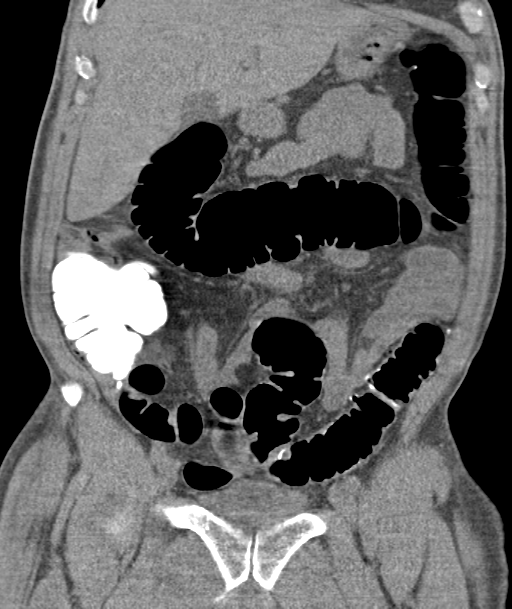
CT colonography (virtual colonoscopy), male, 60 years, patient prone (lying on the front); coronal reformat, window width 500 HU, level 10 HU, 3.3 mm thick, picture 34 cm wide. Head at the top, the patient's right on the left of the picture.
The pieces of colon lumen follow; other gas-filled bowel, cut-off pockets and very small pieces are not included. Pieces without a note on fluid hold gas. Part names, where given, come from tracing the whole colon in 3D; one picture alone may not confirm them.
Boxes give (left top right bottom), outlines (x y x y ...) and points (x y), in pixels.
The open lumen of the colon shows in 8 places.
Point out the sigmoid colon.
Near the midline, outline (275 319 296 323 307 330 320 343 324 360 319 374 311 377 313 383 319 383 317 394 306 403 293 397 290 403 299 407 297 412 279 411 274 415 277 422 285 424 294 419 297 426 286 434 286 441 274 445 261 458 255 449 260 433 257 429 249 432 245 426 247 398 262 384 282 393 284 387 272 378 297 376 293 368 274 370 274 364 262 362 261 352 253 347 256 331 264 322), 3.0 cm wide; on the patient's left, outline (366 395 373 396 392 413 391 420 385 424 372 422 378 436 370 443 369 452 358 455 355 462 341 471 335 468 330 476 321 479 315 479 308 471 305 482 289 483 276 473 276 463 285 465 291 461 296 443 309 445 317 436 325 439 330 428 343 416 354 420 353 410 372 422 358 401), 2.6 cm wide; on the patient's left, outline (420 325 436 328 441 336 441 344 433 357 433 367 426 369 426 376 420 371 417 372 415 377 419 382 417 386 410 387 405 393 404 400 398 395 390 395 377 388 374 377 390 360 399 359 396 352 404 347 409 334 421 336 417 330), 2.2 cm wide.
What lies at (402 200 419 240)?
Transverse colon, 1.1 cm wide.
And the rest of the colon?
Cecum, on the patient's right, (53 255 165 377), 5.3 cm wide, filled with fluid, tagged bright, near 820 HU.
Transverse colon, across the midline, outline (197 125 216 128 225 146 214 158 219 169 213 180 189 196 200 199 182 226 192 229 194 243 201 239 203 208 216 197 256 193 277 182 296 191 302 179 315 176 332 182 336 191 343 181 377 185 390 194 394 239 367 247 355 239 338 245 335 234 331 242 324 236 322 244 305 248 303 235 295 231 297 253 289 259 273 256 274 248 265 242 267 259 258 262 253 254 252 265 238 271 227 265 208 274 176 262 167 256 169 248 153 247 153 233 144 236 143 223 133 218 141 204 133 199 154 158), 4.4 cm wide.
Left colic (splenic) flexure running into the transverse colon, on the patient's left, (406 49 463 163), 2.7 cm wide.
Transverse colon, on the patient's left, (425 167 466 221), 2.0 cm wide.